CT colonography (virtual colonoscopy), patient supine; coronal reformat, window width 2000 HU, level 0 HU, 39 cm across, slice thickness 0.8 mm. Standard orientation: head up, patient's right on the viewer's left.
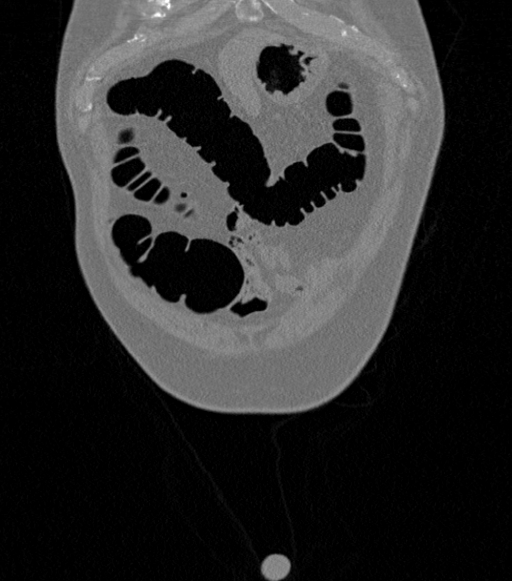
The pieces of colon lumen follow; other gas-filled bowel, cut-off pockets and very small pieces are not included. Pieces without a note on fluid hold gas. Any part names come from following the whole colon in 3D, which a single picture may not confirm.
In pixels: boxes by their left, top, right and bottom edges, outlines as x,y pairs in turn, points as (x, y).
Colon lumen: 10 pieces.
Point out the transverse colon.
Across the midline, outline (172,60,193,66,192,75,199,69,209,75,228,117,250,128,269,169,267,188,284,181,294,163,307,168,308,155,329,143,341,154,363,155,362,177,349,191,340,182,337,190,332,185,330,199,320,190,324,203,311,200,311,211,301,206,303,219,296,224,253,218,230,194,230,183,213,171,216,162,206,161,200,145,169,127,171,115,160,119,160,107,152,116,137,108,120,114,108,103,113,86,146,77), 3.9 cm wide; on the patient's right, outline (133,159,138,159,143,164,142,169,124,185,118,185,113,180,112,170,115,167), 1.5 cm wide; on the patient's right, (l=115, t=147, r=137, b=162), 0.7 cm wide; on the patient's right, (l=129, t=172, r=149, b=189), 0.4 cm wide; on the patient's right, outline (153,179,157,180,159,185,151,197,148,200,139,199,135,197,135,192), 1.0 cm wide; on the patient's right, (l=155, t=188, r=168, b=202), 0.7 cm wide; on the patient's left, (l=327, t=91, r=350, b=116), 1.8 cm wide; on the patient's left, (l=333, t=119, r=359, b=130), 0.9 cm wide; on the patient's left, (l=334, t=133, r=363, b=150), 1.1 cm wide.
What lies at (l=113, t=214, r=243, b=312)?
Cecum near the ascending colon, 4.7 cm wide.